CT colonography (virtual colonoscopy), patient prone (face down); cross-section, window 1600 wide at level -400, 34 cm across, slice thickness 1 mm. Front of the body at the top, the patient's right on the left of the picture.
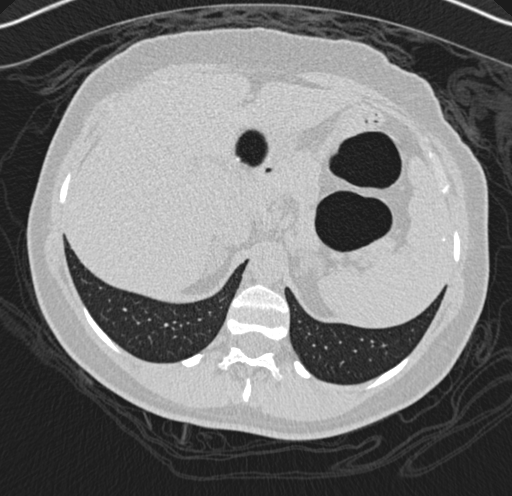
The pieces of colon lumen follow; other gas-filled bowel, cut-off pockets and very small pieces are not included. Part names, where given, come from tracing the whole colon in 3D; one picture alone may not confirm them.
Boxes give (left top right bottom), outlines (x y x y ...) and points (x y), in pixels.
The slice lies about 15 cm above the top of the iliac crests. Colon lumen: 3 pieces.
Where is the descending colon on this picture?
On the patient's left, (315 191 391 251), 3.9 cm wide, filled with gas.
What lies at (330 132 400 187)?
Left colic (splenic) flexure running into the transverse colon, 3.6 cm wide, no fluid.
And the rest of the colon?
Transverse colon running into the right colic (hepatic) flexure, near the midline, (237 131 266 165), 1.9 cm wide, gas-filled, no fluid.